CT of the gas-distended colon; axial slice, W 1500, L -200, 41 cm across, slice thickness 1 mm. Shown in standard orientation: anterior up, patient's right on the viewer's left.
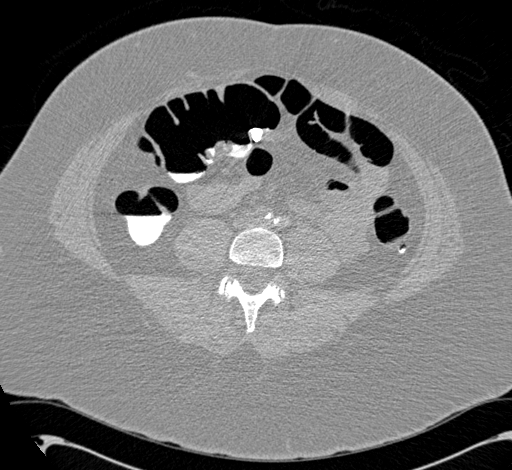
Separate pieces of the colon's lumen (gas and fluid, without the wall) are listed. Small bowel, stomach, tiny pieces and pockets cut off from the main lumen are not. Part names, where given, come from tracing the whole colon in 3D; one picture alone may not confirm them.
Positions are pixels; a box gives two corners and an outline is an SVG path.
The fluid lies against the back wall of the bowel, so the patient is supine (lying on the back).
Height: about 1 cm above the iliac crests. Colon lumen: 6 pieces.
1. Loop of colon, on the patient's right: outline M127 191L135 192L138 202L146 196H150L161 214L167 212L172 214L171 219L165 221L157 238L149 244L140 245L133 240L128 229V222L116 206L118 196Z; 2.9 cm wide; 60% of it is fluid, contrast-tagged, about 900 HU, up to 27 mm deep, fluid at x1=124 y1=212 x2=172 y2=245.
2. Loop of colon, on the patient's right: x1=140 y1=138 x2=153 y2=151; 0.8 cm wide; gas-filled, no fluid.
3. Loop of colon, on the patient's right: outline M237 84L255 88L276 106L279 119L275 127H269L258 141L251 137L249 128L246 134L251 147L243 157L231 154V139H219L211 152L206 147L204 154H196L205 166L201 175L184 182L172 178L160 145L145 128L152 112L163 106L178 126L180 121L168 102L180 99L188 111L186 95L201 93L207 100V92L213 90L223 104L226 87Z; 3.6 cm wide; about 10% fluid, contrast-tagged, about 920 HU, up to 10 mm deep, fluid at x1=250 y1=127 x2=268 y2=141, x1=231 y1=142 x2=251 y2=157 and x1=168 y1=170 x2=203 y2=182.
4. Loop of colon, on the patient's right: outline M157 187L165 188L172 191L177 200L176 208L174 210L171 211L168 208V206L161 203L149 191L150 189Z; 1.3 cm wide; gas-filled, no fluid.
5. Loop of colon, on the patient's left: x1=374 y1=196 x2=392 y2=211; 0.9 cm wide; gas-filled, no fluid.
6. Loop of colon, on the patient's left: x1=375 y1=210 x2=407 y2=242; 1.9 cm wide; gas-filled, no fluid.